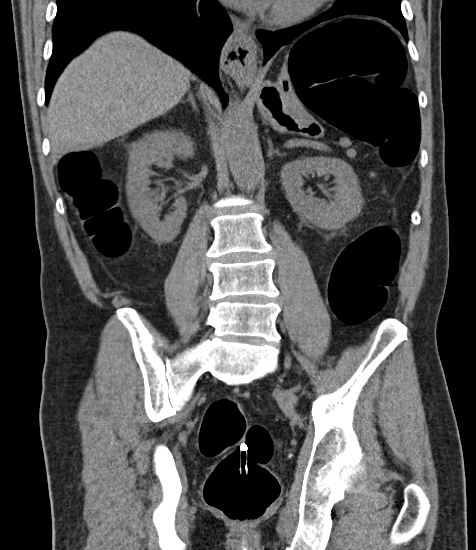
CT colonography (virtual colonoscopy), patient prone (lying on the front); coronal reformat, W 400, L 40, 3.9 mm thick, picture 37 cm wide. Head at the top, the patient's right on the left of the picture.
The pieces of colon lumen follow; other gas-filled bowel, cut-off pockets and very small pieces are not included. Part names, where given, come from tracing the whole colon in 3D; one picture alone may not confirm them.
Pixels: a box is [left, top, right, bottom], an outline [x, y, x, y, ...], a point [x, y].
Colon lumen: 6 pieces.
1. Colon, on the patient's right: outline [72, 154, 91, 156, 97, 172, 92, 182, 107, 182, 114, 189, 114, 200, 109, 206, 85, 217, 76, 201, 76, 195, 66, 190, 60, 180, 60, 163, 63, 158]; 2.8 cm wide; filled with gas.
2. Colon, on the patient's right: outline [113, 209, 117, 211, 119, 216, 116, 223, 118, 225, 123, 225, 127, 234, 125, 245, 117, 251, 104, 250, 96, 242, 95, 238, 102, 233, 103, 229, 91, 233, 86, 225, 88, 220]; 2.0 cm wide; gas only.
3. Colon, near the midline: [200, 401, 244, 454]; 3.0 cm wide; no fluid.
4. Colon, near the midline: outline [255, 428, 267, 435, 271, 449, 265, 461, 255, 460, 252, 464, 272, 476, 279, 491, 257, 516, 231, 517, 206, 500, 205, 486, 219, 465, 238, 450, 240, 494, 245, 498, 249, 474, 246, 443]; 2.8 cm wide; gas-filled; some tagged residue lies along the wall.
5. Colon, on the patient's left: outline [344, 20, 374, 23, 392, 34, 404, 54, 402, 79, 394, 86, 385, 86, 379, 81, 385, 72, 382, 69, 352, 72, 314, 80, 301, 90, 356, 79, 382, 91, 405, 90, 413, 94, 419, 136, 417, 149, 407, 162, 393, 164, 383, 157, 381, 150, 390, 140, 388, 135, 374, 143, 323, 117, 304, 101, 294, 83, 289, 68, 294, 46, 308, 35]; 4.1 cm wide; gas only.
6. Colon, on the patient's left: [329, 229, 398, 322]; 3.7 cm wide; gas only.